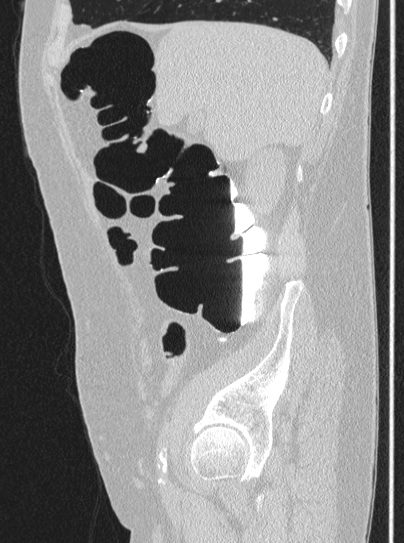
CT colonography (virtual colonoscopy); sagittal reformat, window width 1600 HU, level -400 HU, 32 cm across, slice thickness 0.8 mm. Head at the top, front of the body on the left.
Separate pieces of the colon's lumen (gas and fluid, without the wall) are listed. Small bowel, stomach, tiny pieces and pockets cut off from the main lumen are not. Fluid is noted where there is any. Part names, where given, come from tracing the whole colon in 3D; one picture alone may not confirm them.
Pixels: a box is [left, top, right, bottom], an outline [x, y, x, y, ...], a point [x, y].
Position: supine (face up), as the fluid layers on the posterior side.
The plane lies 9 cm right of the midline. One piece of colon lumen.
| Part | Place | Width | Content |
| --- | --- | --- | --- |
| stretch from the transverse colon to the cecum | outline [112, 32, 139, 36, 153, 57, 154, 89, 145, 102, 146, 123, 132, 137, 133, 144, 140, 142, 135, 152, 146, 152, 157, 129, 183, 142, 181, 154, 193, 144, 204, 145, 218, 166, 207, 176, 232, 181, 235, 200, 266, 234, 267, 268, 241, 329, 216, 328, 203, 317, 202, 302, 189, 313, 158, 295, 155, 278, 179, 268, 156, 269, 151, 262, 153, 249, 166, 249, 154, 243, 155, 227, 184, 217, 159, 210, 176, 183, 168, 181, 174, 169, 169, 166, 150, 188, 130, 193, 97, 175, 97, 154, 129, 137, 127, 132, 107, 139, 102, 131, 128, 117, 101, 124, 99, 113, 113, 105, 93, 107, 97, 92, 89, 84, 70, 98, 61, 74, 72, 53] | 6.9 cm | about 15% fluid, contrast-tagged, about 1870 HU, up to 33 mm deep, fluid at [226, 182, 267, 330] |